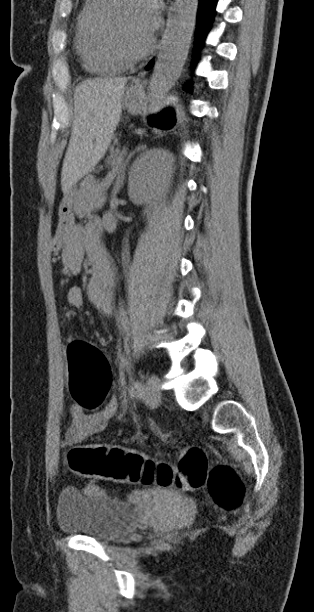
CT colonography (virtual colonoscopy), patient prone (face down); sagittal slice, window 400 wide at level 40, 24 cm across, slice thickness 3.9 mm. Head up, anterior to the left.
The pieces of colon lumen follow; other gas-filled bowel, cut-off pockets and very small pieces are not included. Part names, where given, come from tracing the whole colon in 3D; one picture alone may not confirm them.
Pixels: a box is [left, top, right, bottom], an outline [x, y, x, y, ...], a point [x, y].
The plane lies 3 cm left of the midline. The open lumen of the colon shows in 6 places.
Transverse colon at [65, 342, 110, 403]: 3.2 cm wide, under 5% fluid, up to 4 mm deep, fluid at [65, 369, 69, 377]. Sigmoid colon at outline [100, 448, 103, 448, 102, 457, 104, 460, 111, 455, 114, 449, 120, 451, 123, 458, 129, 454, 139, 457, 140, 462, 136, 479, 132, 479, 133, 471, 131, 467, 125, 471, 122, 477, 116, 477, 112, 474, 106, 475, 99, 472, 83, 472, 71, 466, 69, 454, 72, 450, 89, 449, 94, 451]: 1.8 cm wide, gas only. Sigmoid colon at [144, 462, 152, 482]: 0.5 cm wide, gas-filled, no fluid. Sigmoid colon at [158, 465, 171, 483]: 0.9 cm wide, gas only. Sigmoid colon at [180, 449, 205, 485]: 1.7 cm wide, filled with gas. Rectosigmoid region at [210, 468, 241, 505]: 2.2 cm wide, no fluid.